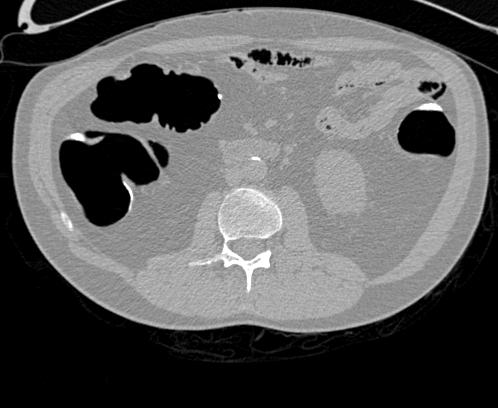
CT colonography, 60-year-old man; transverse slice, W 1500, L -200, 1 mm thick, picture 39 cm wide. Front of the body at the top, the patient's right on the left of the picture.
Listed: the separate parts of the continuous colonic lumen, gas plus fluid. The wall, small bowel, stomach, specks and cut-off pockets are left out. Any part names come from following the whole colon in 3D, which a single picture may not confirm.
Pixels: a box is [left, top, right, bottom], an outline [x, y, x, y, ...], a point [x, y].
The fluid lies against the anterior wall of the bowel, so the patient is prone (lying on the front).
Level: about 6 cm above the top of the iliac crests. Colon lumen: 4 pieces.
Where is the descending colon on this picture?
On the patient's left, [398, 103, 454, 155], 3.5 cm wide, 10% of it is fluid, tagged bright, near 840 HU, up to 8 mm deep, fluid at [415, 103, 441, 112].
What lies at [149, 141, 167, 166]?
Cecum-ascending junction, 0.9 cm wide, gas-filled, no fluid.
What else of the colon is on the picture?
Ascending colon near the cecum, on the patient's right, outline [89, 131, 135, 139, 158, 169, 155, 179, 141, 184, 122, 171, 119, 174, 129, 195, 127, 209, 119, 219, 106, 225, 93, 223, 86, 216, 60, 163, 61, 145, 71, 134, 82, 134, 88, 146, 105, 137, 89, 137], 4.2 cm wide, under 5% fluid, contrast-tagged, about 920 HU, up to 9 mm deep, fluid at [66, 133, 86, 143].
Transverse colon, on the patient's right, [91, 64, 219, 131], 4.1 cm wide, gas-filled, no fluid.